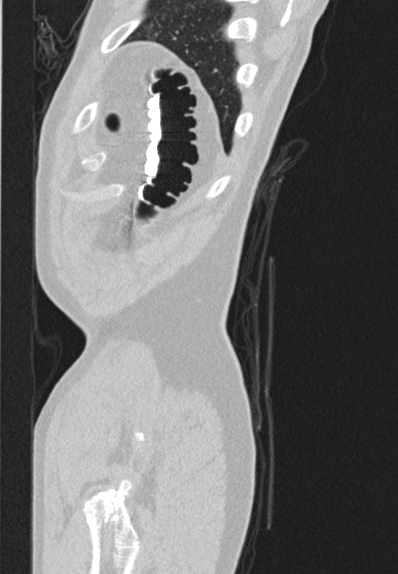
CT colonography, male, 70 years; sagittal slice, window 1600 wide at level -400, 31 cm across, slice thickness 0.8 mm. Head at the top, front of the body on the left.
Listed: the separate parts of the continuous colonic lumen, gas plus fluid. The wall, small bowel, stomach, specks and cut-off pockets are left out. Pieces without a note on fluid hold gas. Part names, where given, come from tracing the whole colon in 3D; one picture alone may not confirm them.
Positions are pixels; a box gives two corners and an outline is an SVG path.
The fluid lies against the front wall of the bowel, so the patient is prone.
The plane lies 13 cm left of the midline. Colon lumen: 3 pieces.
| Part | Place | Width | Content |
| --- | --- | --- | --- |
| transverse colon | x1=107 y1=115 x2=118 y2=129 | 0.9 cm | gas |
| descending colon near the left colic (splenic) flexure | outline M162 71H169V76L182 75L186 83L176 88L187 87L194 96L195 104L187 108L192 112L183 116L195 121L187 130L195 136L189 143L197 153L193 164L181 163L189 169L190 181L182 182L187 186L177 195L165 192L174 200L165 207L141 199L138 194L140 186L155 185L145 183L149 176L145 172L146 151L152 133L148 129L152 120L148 101L161 93L149 88L161 79L157 74Z | 3.1 cm | 20% of it is fluid, contrast-tagged, about 2290 HU, up to 15 mm deep, fluid at x1=145 y1=94 x2=163 y2=183 and x1=138 y1=186 x2=144 y2=197 |
| descending colon | x1=138 y1=202 x2=152 y2=216 | 0.8 cm | gas |